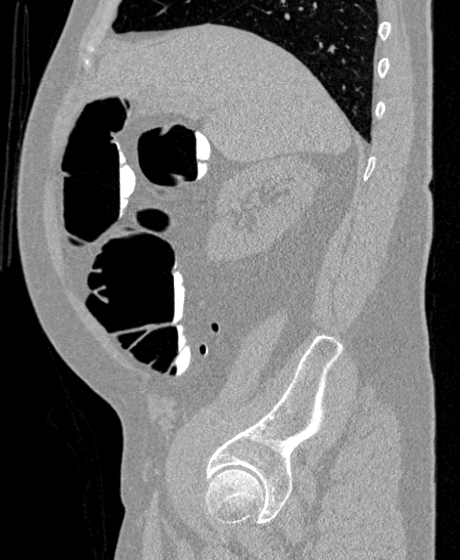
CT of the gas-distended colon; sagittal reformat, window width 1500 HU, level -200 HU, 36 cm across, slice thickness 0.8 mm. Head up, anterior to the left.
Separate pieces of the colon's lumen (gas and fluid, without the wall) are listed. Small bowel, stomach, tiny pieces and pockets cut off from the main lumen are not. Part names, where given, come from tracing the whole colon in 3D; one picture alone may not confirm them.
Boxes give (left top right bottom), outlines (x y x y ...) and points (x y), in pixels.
Patient supine: fluid settles along the posterior wall.
The plane lies 7 cm right of the midline. The open lumen of the colon shows in 5 places.
| Part | Place | Width | Content |
| --- | --- | --- | --- |
| transverse colon running into the hepatic flexure | (62 98 134 241) | 4.8 cm | 10% of it is fluid, tagged (1040 HU), up to 13 mm deep, fluid at (118 153 134 214) |
| ascending colon running into the cecum | outline (145 233 166 242 177 257 183 287 177 323 188 349 188 363 179 373 170 373 175 366 173 361 162 372 152 367 155 357 145 362 130 350 151 332 173 328 173 321 109 332 86 305 91 294 105 304 109 302 107 296 99 293 107 288 104 284 93 289 88 285 89 274 103 270 93 265 104 245) | 5.8 cm | 10% of it is fluid, tagged bright, near 1150 HU, fluid at (170 265 188 373) |
| cecum near the ascending colon | (118 331 145 348) | 0.9 cm | gas-filled, no fluid |
| ascending colon | (137 209 167 230) | 1.5 cm | gas only |
| ascending colon | (138 125 209 185) | 3.6 cm | 15% of it is fluid, tagged bright, near 1000 HU, up to 12 mm deep, fluid at (194 132 209 178) |